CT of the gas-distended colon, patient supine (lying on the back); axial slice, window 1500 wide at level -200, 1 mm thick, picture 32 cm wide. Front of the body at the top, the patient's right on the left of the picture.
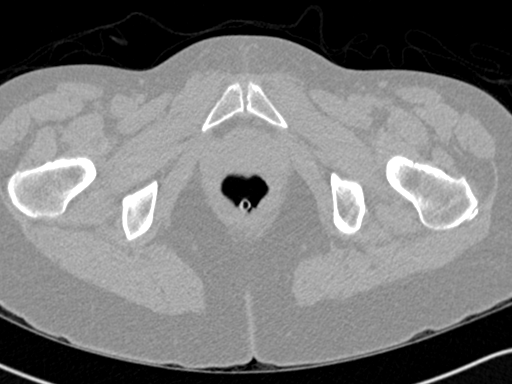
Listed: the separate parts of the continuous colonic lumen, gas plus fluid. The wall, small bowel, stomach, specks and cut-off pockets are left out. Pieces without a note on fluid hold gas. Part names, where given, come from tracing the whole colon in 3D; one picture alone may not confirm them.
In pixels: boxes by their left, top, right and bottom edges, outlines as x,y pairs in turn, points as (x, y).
Level: about 17 cm below the top of the iliac crests. The open lumen of the colon shows in one place.
Colon, near the midline, at (l=222, t=176, r=267, b=206): 1.4 cm wide.
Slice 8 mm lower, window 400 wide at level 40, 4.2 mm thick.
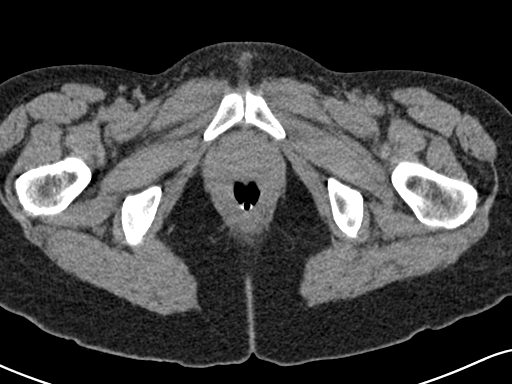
Colon lumen: one piece.
Colon, near the midline, at (l=236, t=185, r=257, b=202): 0.7 cm wide.